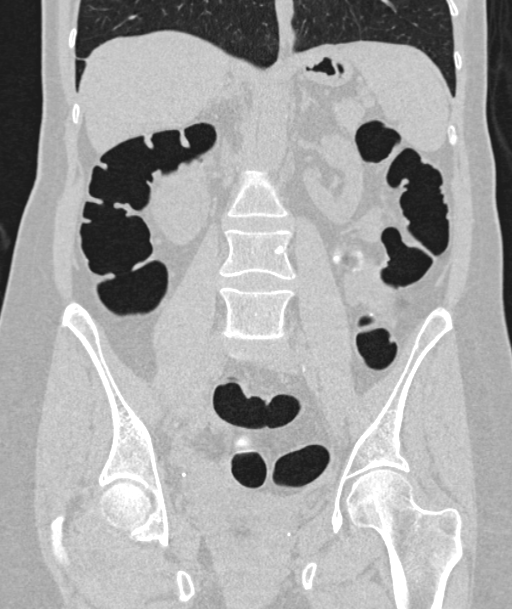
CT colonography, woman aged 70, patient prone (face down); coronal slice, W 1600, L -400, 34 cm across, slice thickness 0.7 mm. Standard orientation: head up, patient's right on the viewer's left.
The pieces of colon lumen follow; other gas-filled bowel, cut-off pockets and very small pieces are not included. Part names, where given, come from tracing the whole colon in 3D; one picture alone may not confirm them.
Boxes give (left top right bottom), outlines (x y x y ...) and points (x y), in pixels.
8 separate pieces of colon lumen.
1. Right colic (hepatic) flexure running into the ascending colon, on the patient's right: outline (201 123 215 134 207 150 168 172 153 170 141 208 112 203 126 218 138 216 149 233 151 252 130 270 158 261 166 271 165 290 152 309 116 313 98 292 99 284 116 275 95 273 82 247 82 224 92 221 84 217 85 204 104 202 90 193 93 170 106 170 104 154 136 137 152 150 157 132 176 130 179 144 189 148 185 129); 3.8 cm wide; no fluid.
2. Sigmoid colon, near the midline: (214 383 298 427); 2.1 cm wide; filled with gas.
3. Sigmoid colon, near the midline: (232 453 265 486); 2.0 cm wide; gas-filled, no fluid.
4. Sigmoid colon, on the patient's left: (274 445 328 485); 2.2 cm wide; no fluid.
5. Splenic flexure, on the patient's left: (356 122 399 162); 2.2 cm wide; gas only.
6. Sigmoid colon, on the patient's left: (357 328 396 369); 2.0 cm wide; filled with gas.
7. Descending colon near the sigmoid colon, on the patient's left: outline (388 227 392 227 399 233 400 241 406 247 420 250 431 260 424 273 417 280 406 285 395 286 393 283 384 281 382 277 382 271 389 265 388 261 391 259 382 241 382 233); 2.3 cm wide; gas only.
8. Transverse colon, on the patient's left: outline (406 148 414 151 422 164 430 165 440 175 438 189 442 194 442 203 446 205 447 242 443 251 437 254 409 230 411 221 404 214 400 202 402 194 408 190 405 185 409 179 404 176 396 186 392 186 387 178 392 163); 2.6 cm wide; filled with gas.